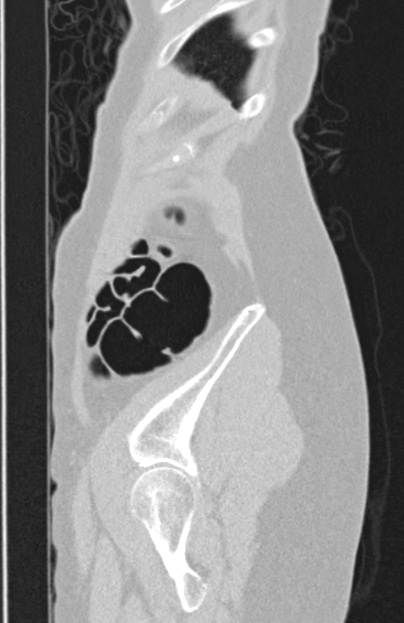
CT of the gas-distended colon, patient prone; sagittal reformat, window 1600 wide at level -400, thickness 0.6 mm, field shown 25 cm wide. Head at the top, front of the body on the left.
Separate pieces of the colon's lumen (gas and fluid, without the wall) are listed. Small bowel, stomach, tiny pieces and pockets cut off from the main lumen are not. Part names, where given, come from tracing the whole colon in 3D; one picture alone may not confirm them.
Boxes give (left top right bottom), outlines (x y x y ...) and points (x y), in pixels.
The plane lies 11 cm right of the midline. Colon lumen: 2 pieces.
1. Cecum: (93 359 107 374); 0.6 cm wide; no fluid.
2. Stretch from the ascending colon to the cecum: outline (178 264 195 266 209 289 203 329 180 351 162 348 160 352 168 357 164 364 139 373 117 373 101 350 105 331 112 322 120 320 134 338 141 339 140 331 124 318 125 311 145 292 153 292 167 302 156 285 164 272); 2.9 cm wide; filled with gas.